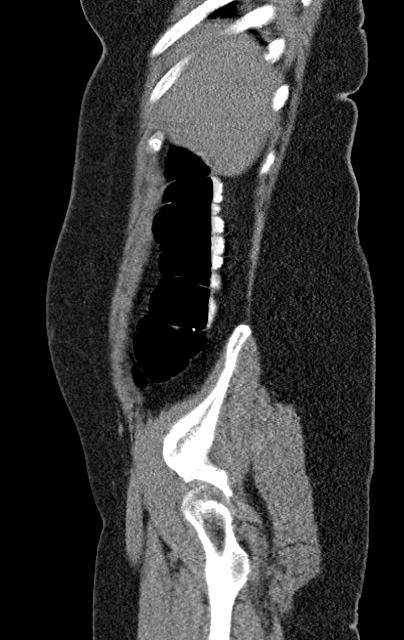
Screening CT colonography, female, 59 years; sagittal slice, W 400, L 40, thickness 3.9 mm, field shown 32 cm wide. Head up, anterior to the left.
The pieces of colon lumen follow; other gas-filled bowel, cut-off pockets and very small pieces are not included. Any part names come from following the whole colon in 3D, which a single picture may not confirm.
In pixels: boxes by their left, top, right and bottom edges, outlines as x,y pairs in turn, points as (x, y).
Patient supine (face up): fluid settles along the posterior wall.
The plane lies 11 cm right of the midline. The open lumen of the colon shows in 2 places.
1. Ascending colon near the cecum: outline (148,315,180,335,183,333,181,331,202,334,198,347,186,356,184,363,161,379,151,378,143,370,136,353,137,336,141,339,145,337,138,329); 3.6 cm wide; gas-filled, no fluid.
2. Ascending colon: (l=150, t=152, r=223, b=328); 4.2 cm wide; fluid fills about 15%, near 200 HU, fluid at outline (209,171,212,173,212,176,215,177,219,181,219,183,216,186,219,189,219,192,215,195,217,197,217,205,216,206,217,209,215,211,215,215,221,222,221,226,220,227,221,229,219,232,220,233,219,238,222,242,223,247,221,252,218,255,221,259,220,262,214,268,213,272,218,282,216,285,217,287,215,288,218,290,211,291,207,294,208,295,211,294,214,299,215,312,212,317,212,321,210,326,206,328,204,326,206,320,205,301,207,300,206,299,208,297,207,294,208,292,205,291,204,289,202,289,193,284,193,282,197,281,200,284,206,285,208,283,207,278,209,277,210,274,210,272,206,269,206,268,210,266,210,264,208,263,209,260,208,258,209,257,209,252,208,251,209,242,208,240,209,239,209,232,210,231,209,227,210,226,210,222,208,214,210,210,210,207,207,202,211,199,211,189,212,188,211,187,211,180,208,177,205,177,203,175,206,175,207,172).